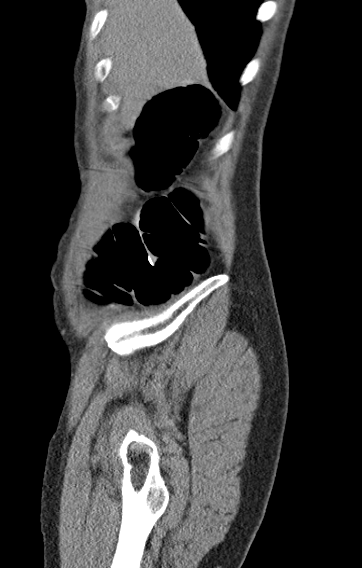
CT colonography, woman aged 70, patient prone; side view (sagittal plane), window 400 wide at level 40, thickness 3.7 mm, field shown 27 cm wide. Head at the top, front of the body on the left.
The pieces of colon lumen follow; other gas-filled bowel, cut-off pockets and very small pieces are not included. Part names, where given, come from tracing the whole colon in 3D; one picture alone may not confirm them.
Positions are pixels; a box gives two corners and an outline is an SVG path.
The plane lies 11 cm right of the midline. The open lumen of the colon shows in 3 places.
Stretch from the ascending colon to the cecum at outline M163 197L201 240L194 241L205 254L201 270L187 267L191 276L186 284L169 290L164 299L157 301L142 302L133 286L128 290L112 279L110 284L127 294L129 302L92 288L90 268L101 258L98 249L109 236L118 244L114 230L121 224L134 228L147 262L153 268L157 266L162 259L149 248L144 236L154 233L142 229L140 221L145 206Z: 3.1 cm wide, gas only. Hepatic flexure at x1=136 y1=86 x2=215 y2=188: 3.8 cm wide, gas-filled, no fluid. Ascending colon at outline M177 192L185 193L191 196L194 200L198 211L197 215L199 219V229L184 215L171 199L170 196Z: 1.3 cm wide, filled with gas.